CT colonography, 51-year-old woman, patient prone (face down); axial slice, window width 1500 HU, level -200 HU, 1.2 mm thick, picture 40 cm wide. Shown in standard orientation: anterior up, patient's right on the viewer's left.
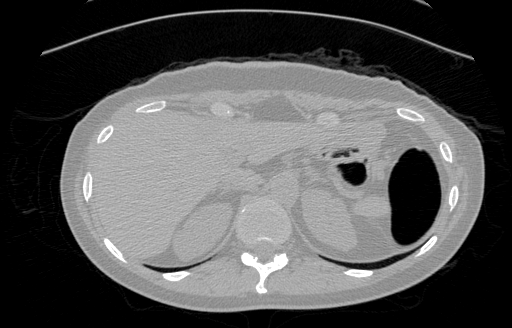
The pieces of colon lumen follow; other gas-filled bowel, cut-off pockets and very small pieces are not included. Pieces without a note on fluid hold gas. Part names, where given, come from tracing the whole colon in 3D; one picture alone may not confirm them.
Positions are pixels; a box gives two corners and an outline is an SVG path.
Level: about 18 cm above the top of the iliac crests. One piece of colon lumen.
Left colic (splenic) flexure, on the patient's left, at x1=389 y1=149 x2=440 y2=244: 3.9 cm wide.